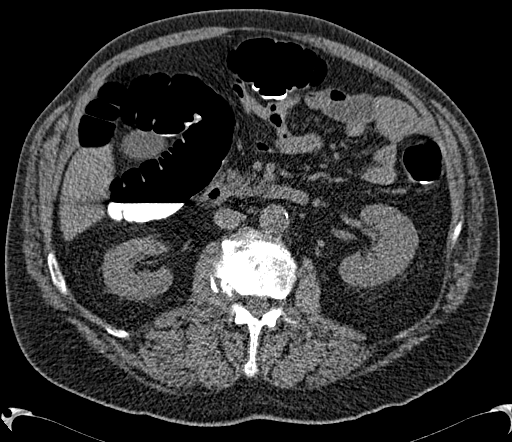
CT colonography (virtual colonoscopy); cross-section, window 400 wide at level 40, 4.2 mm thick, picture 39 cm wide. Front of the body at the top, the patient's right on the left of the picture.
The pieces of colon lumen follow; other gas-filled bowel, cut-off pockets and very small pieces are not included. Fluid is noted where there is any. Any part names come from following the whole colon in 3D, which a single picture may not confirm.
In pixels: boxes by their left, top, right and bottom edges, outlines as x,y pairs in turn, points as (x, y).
Patient supine (lying on the back): fluid settles along the posterior wall.
The slice lies about 6 cm above the iliac crests. Colon lumen: 7 pieces.
1. Ascending colon, on the patient's right: (l=80, t=117, r=112, b=145); 1.9 cm wide.
2. Ascending colon, on the patient's right: outline (96,100,116,109,117,113,115,116,112,118,107,118,88,112,88,106); 1.1 cm wide.
3. Ascending colon near the cecum, on the patient's right: (l=100, t=85, r=123, b=103); 1.3 cm wide.
4. Transverse colon running into the hepatic flexure, on the patient's right: outline (155,75,167,78,166,88,172,86,177,76,195,79,219,97,231,118,229,143,209,180,173,212,145,221,116,218,111,214,114,181,119,180,120,188,125,189,123,175,135,169,145,184,147,179,140,167,153,160,157,169,163,171,163,154,172,156,170,149,176,142,184,145,185,132,203,120,200,113,193,111,191,120,181,121,180,130,158,132,155,115,149,128,137,124,136,106,132,121,128,121,124,111,134,87,143,79,141,84,145,85); 3.4 cm wide; fluid fills about 10%, tagged bright, near 820 HU, up to 17 mm deep, fluid at (l=111, t=200, r=182, b=221).
5. Transverse colon, near the midline: (l=238, t=40, r=315, b=94); 3.4 cm wide; gas-filled; some tagged residue lies along the wall.
6. Transverse colon, on the patient's left: (l=312, t=62, r=325, b=83); 0.7 cm wide.
7. Descending colon, on the patient's left: (l=405, t=147, r=439, b=179); 2.4 cm wide.